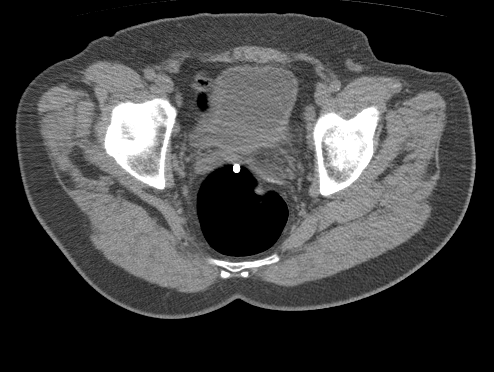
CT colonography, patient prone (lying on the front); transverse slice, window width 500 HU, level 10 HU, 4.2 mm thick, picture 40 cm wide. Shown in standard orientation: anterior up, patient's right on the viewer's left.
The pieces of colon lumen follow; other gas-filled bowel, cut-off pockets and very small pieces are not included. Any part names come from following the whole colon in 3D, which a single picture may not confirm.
Boxes give (left top right bottom), outlines (x y x y ...) and points (x y), in pixels.
The slice lies about 13 cm below the iliac crests. The open lumen of the colon shows in one place.
1. Rectum near the sigmoid colon, near the midline: (199 167 286 254); 4.6 cm wide; gas-filled; some tagged residue lies along the wall.
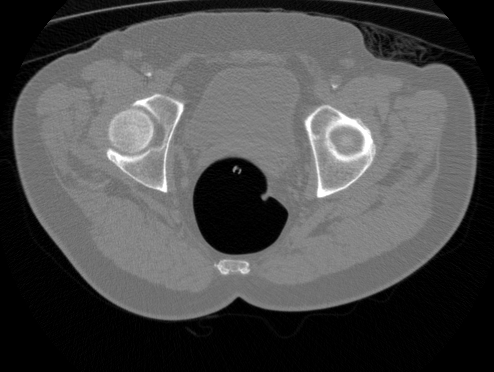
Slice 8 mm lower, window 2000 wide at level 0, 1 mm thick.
Colon lumen: one piece.
1. Rectum, near the midline: (194 158 287 253); 5.5 cm wide; gas only.
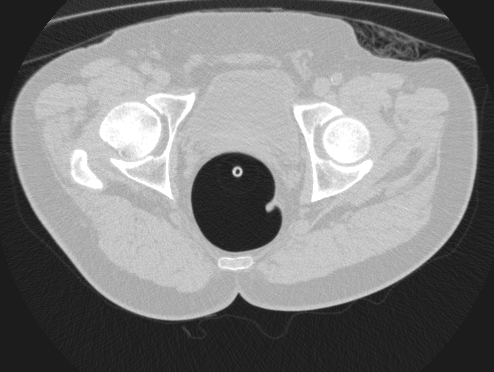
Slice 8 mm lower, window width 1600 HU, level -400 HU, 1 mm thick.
The open lumen of the colon shows in one place.
1. Rectum, near the midline: (192 153 280 251); 6.0 cm wide; gas only.